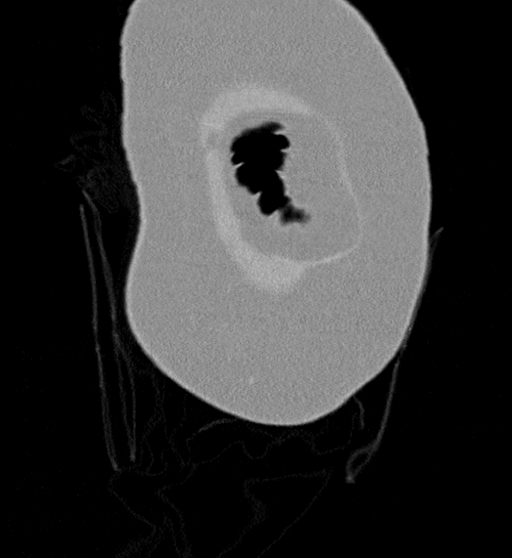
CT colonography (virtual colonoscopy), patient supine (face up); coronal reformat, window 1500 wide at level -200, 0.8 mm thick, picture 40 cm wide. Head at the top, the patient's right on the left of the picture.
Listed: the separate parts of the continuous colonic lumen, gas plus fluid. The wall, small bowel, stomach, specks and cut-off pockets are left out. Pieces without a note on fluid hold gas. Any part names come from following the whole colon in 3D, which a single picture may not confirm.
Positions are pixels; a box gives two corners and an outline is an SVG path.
Colon lumen: 2 pieces.
1. Transverse colon, on the patient's left: outline M269 125L278 126L270 132L284 136L288 142L279 149L282 163L274 170L281 181L282 195L287 198V202L285 207L265 213L260 206L262 191L253 193L239 181L237 170L244 162H233L235 152L232 145L243 134Z; 3.1 cm wide.
2. Transverse colon, on the patient's left: x1=284 y1=207 x2=300 y2=219; 0.6 cm wide.